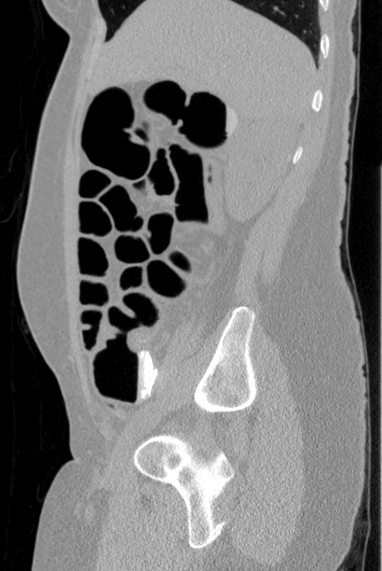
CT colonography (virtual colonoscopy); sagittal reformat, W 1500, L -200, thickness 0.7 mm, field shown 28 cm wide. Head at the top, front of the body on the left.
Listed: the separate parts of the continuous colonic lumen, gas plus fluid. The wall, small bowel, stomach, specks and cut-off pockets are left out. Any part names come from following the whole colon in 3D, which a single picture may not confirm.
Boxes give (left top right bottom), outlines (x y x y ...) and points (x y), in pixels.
Patient supine: fluid settles along the back wall.
The plane lies 6 cm right of the midline. 6 separate pieces of colon lumen.
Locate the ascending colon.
Hepatic flexure running into the ascending colon, outline (167 81 175 83 182 90 186 108 194 94 207 93 233 110 237 120 233 132 210 147 202 146 181 133 180 128 184 124 182 119 173 123 165 113 150 108 145 101 146 92 151 86), 3.5 cm wide, 10% of it is fluid, about 150 HU, up to 10 mm deep, fluid at (224 106 237 138); ascending colon near the cecum, (148 261 182 295), 1.9 cm wide, no fluid; (171 253 188 268), 0.8 cm wide, gas only.
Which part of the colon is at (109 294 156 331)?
Cecum near the ascending colon, 1.4 cm wide, no fluid.
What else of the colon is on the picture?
Transverse colon near the hepatic flexure, outline (110 88 121 89 129 98 132 121 121 129 129 135 127 139 148 151 146 169 137 178 115 174 93 163 82 146 89 108 97 96), 3.2 cm wide, no fluid.
Cecum, (94 334 158 401), 3.6 cm wide, fluid fills about 25%, contrast-tagged, about 860 HU, up to 18 mm deep, fluid at (135 351 158 400).